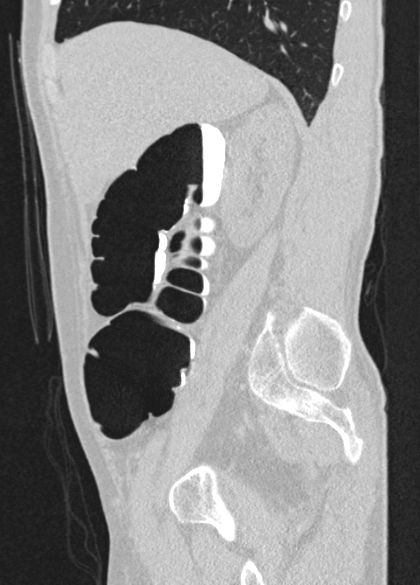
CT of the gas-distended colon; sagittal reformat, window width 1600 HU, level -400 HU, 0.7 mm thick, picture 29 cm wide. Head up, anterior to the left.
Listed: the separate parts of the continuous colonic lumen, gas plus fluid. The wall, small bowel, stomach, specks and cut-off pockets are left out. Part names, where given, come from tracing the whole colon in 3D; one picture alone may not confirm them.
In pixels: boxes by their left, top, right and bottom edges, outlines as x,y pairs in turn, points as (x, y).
Patient supine (lying on the back): fluid settles along the posterior wall.
The plane lies 6 cm right of the midline. The open lumen of the colon shows in 6 places.
| Part | Place | Width | Content |
| --- | --- | --- | --- |
| ascending colon near the cecum | (l=84, t=311, r=194, b=438) | 5.6 cm | a little fluid, contrast-tagged, about 1080 HU, up to 5 mm deep, fluid at (l=187, t=333, r=194, b=361) and (l=179, t=375, r=184, b=383) |
| transverse colon running into the right colic (hepatic) flexure | outline (191,124,209,124,217,128,224,140,225,168,218,199,201,206,193,196,199,184,188,182,186,212,168,229,157,230,162,231,166,241,159,282,146,300,130,301,113,314,99,313,92,301,92,293,99,284,93,278,91,266,94,260,105,258,95,256,92,247,92,239,100,236,92,230,100,203,118,177,138,168,138,161,150,146,177,128) | 4.8 cm | about 15% fluid, contrast-tagged, about 880 HU, up to 19 mm deep, fluid at (l=198, t=124, r=225, b=206), (l=182, t=203, r=187, b=213) and (l=152, t=231, r=166, b=287) |
| ascending colon | (l=157, t=287, r=205, b=322) | 2.0 cm | almost all gas |
| ascending colon | (l=167, t=269, r=207, b=293) | 1.3 cm | fluid fills about 15%, tagged (770 HU), up to 4 mm deep, fluid at (l=202, t=277, r=207, b=293) |
| ascending colon | (l=193, t=237, r=213, b=254) | 1.0 cm | 70% of it is fluid, tagged (900 HU), up to 10 mm deep, fluid at (l=200, t=237, r=213, b=254) |
| ascending colon near the right colic (hepatic) flexure | (l=202, t=218, r=211, b=230) | 0.7 cm | filled with fluid, tagged bright, near 760 HU |